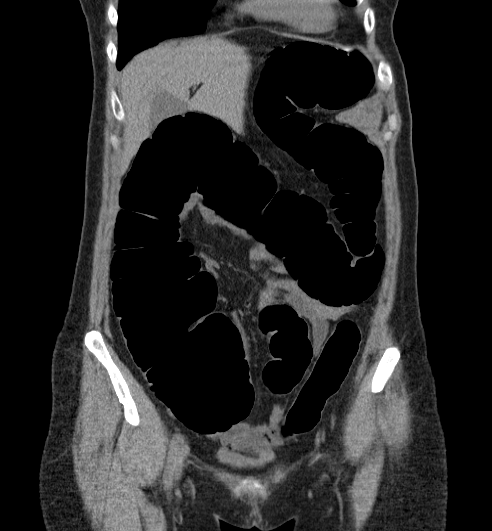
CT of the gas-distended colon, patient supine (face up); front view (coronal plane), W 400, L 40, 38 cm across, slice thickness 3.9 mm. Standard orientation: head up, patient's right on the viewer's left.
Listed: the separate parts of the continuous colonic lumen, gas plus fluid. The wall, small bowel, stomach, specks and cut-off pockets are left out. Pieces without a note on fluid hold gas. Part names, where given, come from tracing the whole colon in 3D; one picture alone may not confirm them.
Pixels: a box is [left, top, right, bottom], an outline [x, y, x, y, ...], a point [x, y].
7 separate pieces of colon lumen.
1. Stretch from the right colic (hepatic) flexure to the cecum, on the patient's right: outline [191, 114, 221, 123, 232, 144, 250, 151, 255, 165, 244, 186, 260, 169, 275, 184, 245, 225, 209, 205, 197, 182, 175, 215, 174, 241, 189, 245, 186, 257, 199, 264, 185, 280, 207, 273, 216, 291, 212, 309, 193, 319, 184, 334, 212, 315, 227, 319, 239, 336, 253, 393, 244, 416, 213, 432, 186, 424, 158, 395, 148, 372, 162, 357, 146, 368, 134, 358, 123, 316, 114, 306, 113, 284, 125, 275, 111, 274, 118, 252, 149, 248, 117, 248, 121, 212, 168, 222, 121, 205, 138, 153, 160, 124]; 6.8 cm wide.
2. Transverse colon, on the patient's left: outline [280, 192, 309, 198, 321, 207, 324, 220, 320, 226, 329, 225, 342, 242, 350, 256, 350, 268, 371, 258, 378, 247, 382, 255, 380, 268, 374, 288, 365, 298, 335, 305, 322, 301, 319, 295, 311, 295, 299, 283, 300, 276, 290, 271, 287, 256, 273, 251, 256, 234, 256, 228, 251, 226, 263, 220]; 4.5 cm wide.
3. Transverse colon near the splenic flexure, on the patient's left: outline [299, 43, 319, 45, 320, 54, 325, 47, 331, 48, 336, 54, 342, 52, 348, 60, 353, 54, 358, 55, 368, 64, 372, 78, 363, 95, 337, 107, 325, 106, 317, 100, 312, 105, 300, 105, 283, 92, 283, 98, 295, 108, 268, 123, 292, 115, 312, 122, 298, 142, 288, 148, 261, 127, 254, 109, 255, 96, 271, 58, 278, 54, 275, 52, 279, 50, 282, 55, 286, 47]; 4.1 cm wide.
4. Sigmoid colon, on the patient's left: [261, 306, 311, 392]; 2.4 cm wide.
5. Sigmoid colon near the descending colon, on the patient's left: outline [343, 322, 351, 323, 357, 330, 359, 339, 354, 355, 338, 387, 324, 399, 318, 411, 318, 420, 308, 429, 293, 431, 287, 424, 288, 414, 312, 376, 325, 347]; 2.3 cm wide.
6. Transverse colon, on the patient's left: outline [320, 126, 355, 131, 379, 152, 379, 187, 371, 218, 343, 222, 336, 211, 348, 206, 333, 206, 332, 202, 336, 196, 351, 195, 354, 191, 334, 192, 330, 185, 347, 177, 342, 174, 324, 180, 314, 167, 307, 167, 295, 155, 299, 146]; 3.8 cm wide.
7. Transverse colon, on the patient's left: [344, 222, 374, 254]; 2.1 cm wide.